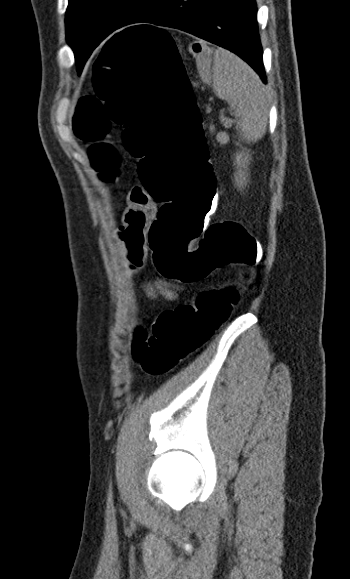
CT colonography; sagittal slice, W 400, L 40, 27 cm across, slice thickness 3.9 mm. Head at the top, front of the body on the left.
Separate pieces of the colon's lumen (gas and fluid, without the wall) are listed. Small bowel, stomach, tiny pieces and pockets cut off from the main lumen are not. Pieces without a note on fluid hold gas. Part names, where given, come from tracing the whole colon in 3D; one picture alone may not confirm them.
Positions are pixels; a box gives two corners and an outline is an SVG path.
The fluid lies against the back wall of the bowel, so the patient is supine (lying on the back).
The plane lies 10 cm left of the midline. Colon lumen: 4 pieces.
Transverse colon at x1=74 y1=97 x2=107 y2=138: 2.5 cm wide. Transverse colon at x1=90 y1=144 x2=117 y2=169: 1.7 cm wide. Descending colon running into the splenic flexure at outline M138 26L151 27L147 36L159 29L171 38L194 98L208 155L205 162L214 177L215 208L206 228L186 242L185 251L196 252L211 226L231 222L259 243L258 260H229L188 281L168 277L158 269L149 241L150 231L155 221L162 220L158 217L161 208L173 200H160L145 186L138 169L147 156H135L127 148L124 132L131 126H125L127 120L119 123L112 117L107 100L94 85V78L100 73L114 70L105 63L94 66L108 41Z: 6.1 cm wide, under 5% fluid, tagged bright, near 930 HU, fluid at x1=203 y1=194 x2=217 y2=225 and x1=255 y1=244 x2=261 y2=260. Descending colon near the sigmoid colon at outline M224 291H231L235 297L233 300L225 299L229 305L228 312L205 339L165 370L152 373L145 369L136 352L137 332H143L141 342L150 348V338L158 339L153 326L164 313L171 312L175 317L176 309L190 306L196 314L200 310L198 301L202 295Z: 2.9 cm wide.